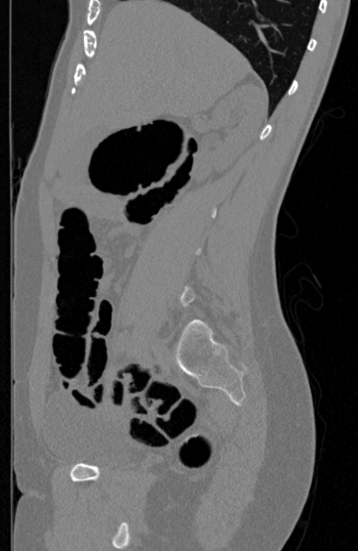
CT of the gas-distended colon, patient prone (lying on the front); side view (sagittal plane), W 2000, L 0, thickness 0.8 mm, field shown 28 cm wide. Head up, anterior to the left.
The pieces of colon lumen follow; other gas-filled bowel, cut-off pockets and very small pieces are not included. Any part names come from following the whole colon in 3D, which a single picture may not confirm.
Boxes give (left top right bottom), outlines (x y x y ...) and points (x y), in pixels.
The plane lies 4 cm right of the midline. Colon lumen: 3 pieces.
| Part | Place | Width | Content |
| --- | --- | --- | --- |
| transverse colon | outline (72 208 86 218 95 246 89 255 102 261 102 272 100 278 92 279 97 282 95 295 88 297 93 306 87 312 85 332 80 335 84 339 83 361 79 370 68 377 56 360 53 339 56 334 74 335 56 328 60 318 56 299 61 276 58 234 65 226 60 224 63 213) | 2.8 cm | filled with gas |
| transverse colon running into the hepatic flexure | (89 120 182 195) | 4.3 cm | filled with gas |
| rectum near the sigmoid colon | (180 437 209 466) | 2.1 cm | gas-filled, no fluid |